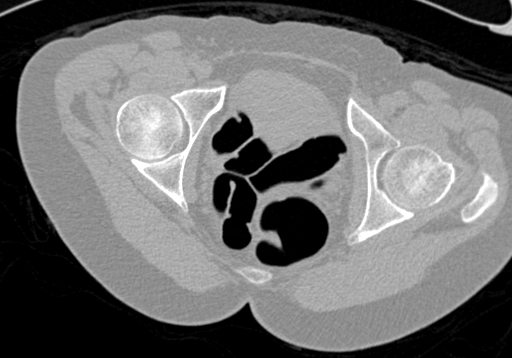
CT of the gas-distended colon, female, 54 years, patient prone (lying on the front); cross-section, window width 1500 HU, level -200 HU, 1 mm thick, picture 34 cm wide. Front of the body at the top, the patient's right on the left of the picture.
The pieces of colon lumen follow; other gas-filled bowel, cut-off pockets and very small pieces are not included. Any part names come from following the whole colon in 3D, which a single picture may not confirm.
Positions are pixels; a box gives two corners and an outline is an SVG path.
The slice lies about 15 cm below the iliac crests. One piece of colon lumen.
Rectum at x1=257 y1=198 x2=327 y2=265: 3.2 cm wide, filled with gas.